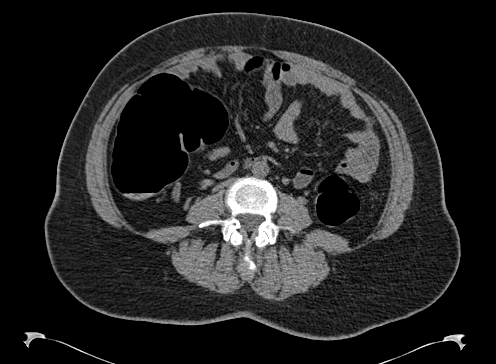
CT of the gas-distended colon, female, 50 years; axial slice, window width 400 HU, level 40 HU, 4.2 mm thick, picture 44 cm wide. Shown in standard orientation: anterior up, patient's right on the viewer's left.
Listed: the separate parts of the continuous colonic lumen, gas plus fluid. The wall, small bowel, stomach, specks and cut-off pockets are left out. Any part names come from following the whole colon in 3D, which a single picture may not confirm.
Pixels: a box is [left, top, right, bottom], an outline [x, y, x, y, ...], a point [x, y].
Patient supine (lying on the back): fluid settles along the back wall.
The slice lies about 2 cm above the top of the iliac crests. 3 separate pieces of colon lumen.
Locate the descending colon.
On the patient's left, [317, 191, 357, 223], 2.8 cm wide, no fluid; on the patient's left, [321, 179, 343, 188], 0.8 cm wide, filled with gas.
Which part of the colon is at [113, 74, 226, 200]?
Ascending colon near the cecum, 5.8 cm wide, under 5% fluid, untagged (70 HU), up to 9 mm deep, fluid at [122, 191, 152, 200].
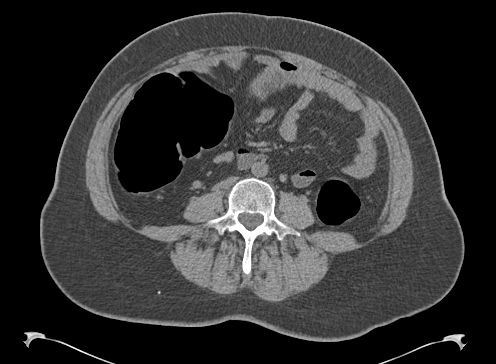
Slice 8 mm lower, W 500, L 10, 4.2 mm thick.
Colon lumen: 2 pieces.
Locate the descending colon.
On the patient's left, [317, 181, 358, 223], 3.0 cm wide, gas-filled, no fluid.
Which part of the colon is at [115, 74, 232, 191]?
Stretch from the ascending colon to the cecum, 5.4 cm wide, gas only.
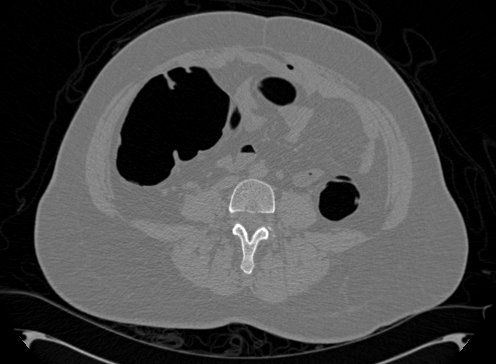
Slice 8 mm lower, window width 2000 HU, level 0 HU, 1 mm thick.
The open lumen of the colon shows in 4 places.
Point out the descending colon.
On the patient's left, [319, 182, 358, 220], 2.9 cm wide, filled with gas.
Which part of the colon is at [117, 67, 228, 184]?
Stretch from the ascending colon to the cecum, 5.8 cm wide, filled with gas.
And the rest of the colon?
Cecum near the ascending colon, near the midline, [231, 111, 239, 127], 0.7 cm wide, no fluid.
Sigmoid colon, near the midline, [260, 78, 294, 104], 2.2 cm wide, gas-filled, no fluid.